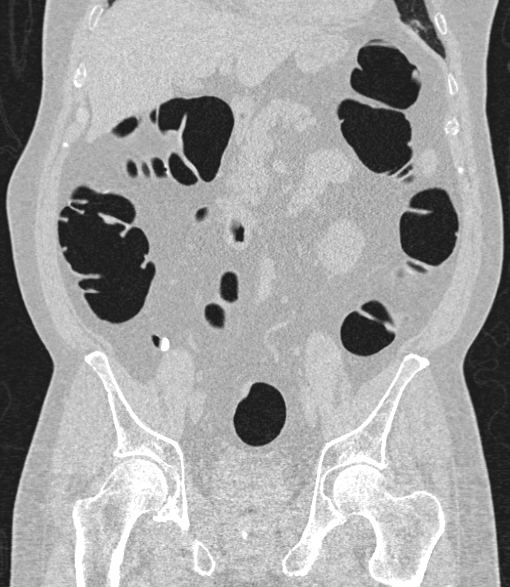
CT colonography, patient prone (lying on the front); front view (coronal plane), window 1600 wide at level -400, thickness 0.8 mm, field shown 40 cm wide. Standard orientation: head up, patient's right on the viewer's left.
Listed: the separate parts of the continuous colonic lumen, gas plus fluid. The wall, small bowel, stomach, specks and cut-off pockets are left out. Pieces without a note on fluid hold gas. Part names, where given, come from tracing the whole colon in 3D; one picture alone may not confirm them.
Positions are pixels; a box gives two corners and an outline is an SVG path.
The open lumen of the colon shows in 14 places.
1. Ascending colon near the cecum, on the patient's right: outline M79 187L97 195L126 199L134 211L130 222L102 211L96 213L106 224L123 225L118 233L121 238L136 227L147 241V252L139 266L144 269L149 262L154 273L142 305L124 321L111 322L96 314L85 294L100 292L92 287L85 289L79 283L102 276L74 269L64 254L68 247L60 243L58 222L69 220L61 215L62 210L68 207L81 215L85 212L71 204Z; 4.2 cm wide; almost all gas.
2. Right colic (hepatic) flexure, on the patient's right: outline M129 118H134L136 120V125L133 129L123 135L114 130L120 123Z; 1.0 cm wide.
3. Ascending colon, on the patient's right: x1=128 y1=162 x2=136 y2=174; 0.6 cm wide.
4. Ascending colon, on the patient's right: x1=153 y1=159 x2=165 y2=175; 0.7 cm wide.
5. Right colic (hepatic) flexure running into the ascending colon, on the patient's right: outline M203 96H213L225 102L233 119L219 165L210 180L203 179L185 155L183 132L187 113L182 115L176 129L163 130L159 126L162 104L175 98Z; 3.6 cm wide.
6. Ascending colon, on the patient's right: outline M172 154L176 155L195 176L196 180L193 183L186 184L174 177L169 165V159Z; 1.2 cm wide.
7. Sigmoid colon, on the patient's right: x1=206 y1=304 x2=222 y2=326; 1.2 cm wide.
8. Sigmoid colon, near the midline: x1=221 y1=272 x2=236 y2=300; 1.2 cm wide.
9. Rectosigmoid region, near the midline: x1=234 y1=383 x2=285 y2=445; 3.7 cm wide.
10. Descending colon near the splenic flexure, on the patient's left: x1=338 y1=99 x2=410 y2=173; 4.3 cm wide.
11. Junction of the sigmoid and descending colon, on the patient's left: x1=341 y1=311 x2=394 y2=354; 2.8 cm wide.
12. Splenic flexure, on the patient's left: x1=351 y1=46 x2=419 y2=108; 3.8 cm wide.
13. Junction of the sigmoid and descending colon, on the patient's left: outline M371 301L381 304L389 320H380L362 308L364 304Z; 1.1 cm wide.
14. Descending colon, on the patient's left: x1=400 y1=188 x2=457 y2=264; 3.7 cm wide.